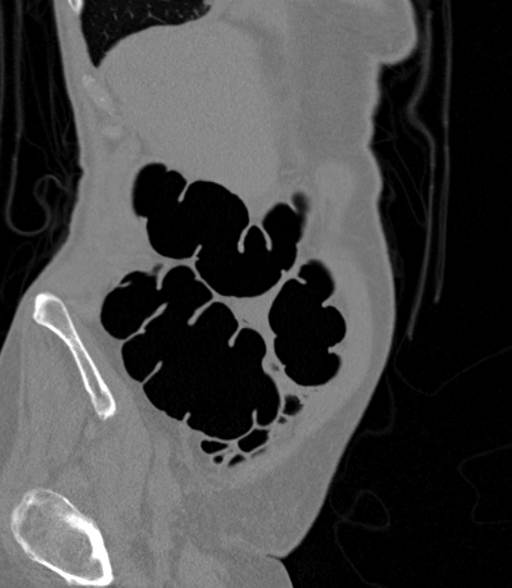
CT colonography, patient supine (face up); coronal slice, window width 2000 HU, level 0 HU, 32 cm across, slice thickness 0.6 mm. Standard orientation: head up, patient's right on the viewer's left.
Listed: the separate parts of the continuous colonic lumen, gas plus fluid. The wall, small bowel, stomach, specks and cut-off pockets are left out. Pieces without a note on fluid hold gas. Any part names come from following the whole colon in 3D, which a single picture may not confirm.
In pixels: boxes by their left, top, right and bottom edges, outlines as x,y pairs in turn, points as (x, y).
Colon lumen: 3 pieces.
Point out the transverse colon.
Across the midline, outline (153,164,162,165,166,172,172,170,184,179,178,202,185,198,190,184,198,181,218,184,242,202,248,221,236,242,240,254,245,251,245,238,253,225,261,232,265,248,272,250,272,238,263,223,276,206,286,205,295,214,301,211,291,265,281,268,273,285,260,294,223,295,209,285,196,267,201,244,182,258,159,253,150,241,147,216,138,214,134,205,137,178,141,170), 3.8 cm wide; on the patient's left, (l=269, t=261, r=344, b=385), 3.5 cm wide.
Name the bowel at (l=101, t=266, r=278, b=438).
Stretch from the ascending colon to the cecum, 5.0 cm wide.